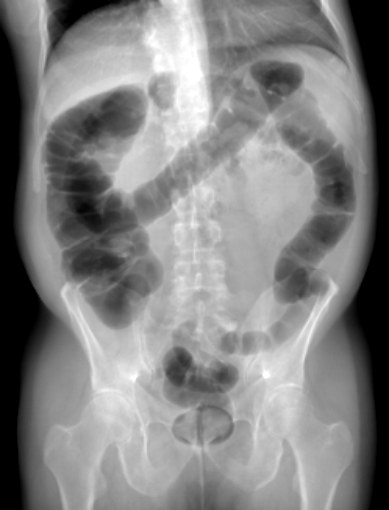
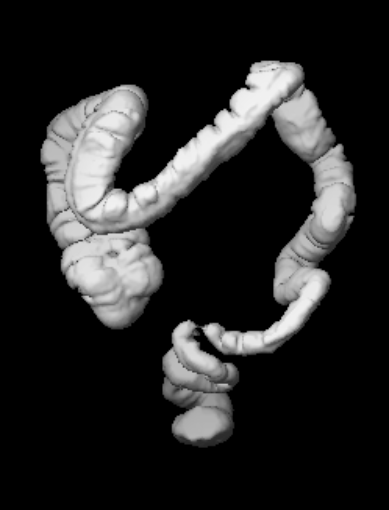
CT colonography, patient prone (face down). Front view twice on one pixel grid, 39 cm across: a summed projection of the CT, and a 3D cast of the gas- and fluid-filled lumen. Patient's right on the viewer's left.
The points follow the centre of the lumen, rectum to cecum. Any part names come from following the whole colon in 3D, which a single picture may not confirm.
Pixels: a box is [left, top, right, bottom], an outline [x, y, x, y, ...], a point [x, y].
Rectum: [204, 440], [208, 407], [181, 391], [174, 378].
Upper rectum or lowest sigmoid colon: [174, 378], [175, 368], [206, 378].
Sigmoid colon: [206, 378], [231, 376], [215, 369], [186, 350], [205, 329], [235, 346], [270, 340], [300, 313], [318, 284].
Sigmoid-descending junction: [318, 284], [293, 292], [291, 282], [294, 266].
Descending colon: [294, 266], [318, 239], [331, 226], [342, 196], [331, 168], [313, 140], [296, 108], [285, 90].
Left colic (splenic) flexure: [285, 90], [283, 76], [262, 95].
Transverse colon: [262, 95], [240, 127], [209, 150], [180, 177], [151, 202], [115, 215], [87, 193], [95, 154], [116, 122], [112, 115].
Right colic (hepatic) flexure: [112, 115], [81, 127], [66, 148].
Ascending colon: [66, 148], [74, 185], [82, 221], [96, 233].
Upper cecum or lowest ascending colon: [96, 233], [101, 263].
Cecum: [101, 263], [130, 281].
Length along the centre, lowest rectum to cecum: 156 cm. Gas 1,930 mL, fluid 80 mL. The largest share of the fluid, 20 mL, is in the rectum. Widest in the upper cecum or lowest ascending colon, 4.5 cm. The splenic flexure is 20 cm and the hepatic flexure 14 cm above the top of the iliac crests.